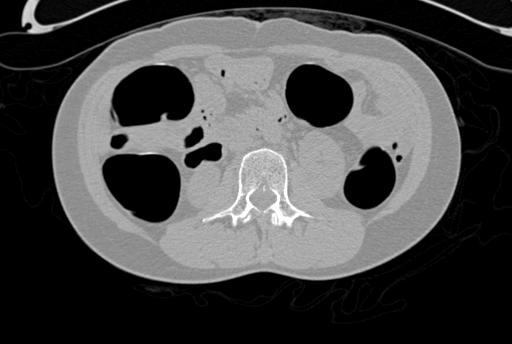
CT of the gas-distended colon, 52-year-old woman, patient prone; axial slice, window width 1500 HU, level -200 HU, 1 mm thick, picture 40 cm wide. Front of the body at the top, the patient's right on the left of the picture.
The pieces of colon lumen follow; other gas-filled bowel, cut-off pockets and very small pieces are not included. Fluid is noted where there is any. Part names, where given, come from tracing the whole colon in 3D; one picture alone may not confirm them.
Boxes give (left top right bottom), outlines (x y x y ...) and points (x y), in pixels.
Height: about 6 cm above the iliac crests. The open lumen of the colon shows in 4 places.
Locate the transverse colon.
On the patient's right, (112 66 193 125), 4.0 cm wide; on the patient's left, (286 65 352 126), 4.2 cm wide.
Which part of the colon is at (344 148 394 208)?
Descending colon, 3.0 cm wide.
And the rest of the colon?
Ascending colon near the right colic (hepatic) flexure, on the patient's right, (103 155 179 221), 4.7 cm wide.